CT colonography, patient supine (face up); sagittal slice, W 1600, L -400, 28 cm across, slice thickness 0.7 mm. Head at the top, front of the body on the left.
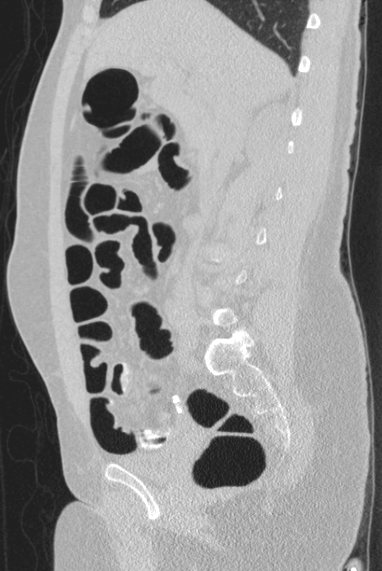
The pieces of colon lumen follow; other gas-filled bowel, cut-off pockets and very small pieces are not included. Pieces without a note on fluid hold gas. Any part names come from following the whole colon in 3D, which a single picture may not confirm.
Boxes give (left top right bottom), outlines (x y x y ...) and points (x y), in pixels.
The plane lies 3 cm right of the midline. Colon lumen: 6 pieces.
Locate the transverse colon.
(83 69 137 127), 3.5 cm wide; (104 126 128 137), 0.6 cm wide.
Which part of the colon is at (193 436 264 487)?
Rectum, 3.7 cm wide.
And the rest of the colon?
Sigmoid colon, outline (138 304 146 304 153 308 155 314 160 318 158 329 168 332 168 341 171 350 166 355 159 358 154 357 146 349 141 347 141 337 136 329 136 317 133 315 133 308), 1.8 cm wide.
Upper rectum or lowest sigmoid colon, (188 390 227 427), 2.2 cm wide.
Upper rectum or lowest sigmoid colon, outline (236 415 243 417 248 421 251 426 251 432 236 430 219 430 228 419), 1.1 cm wide.